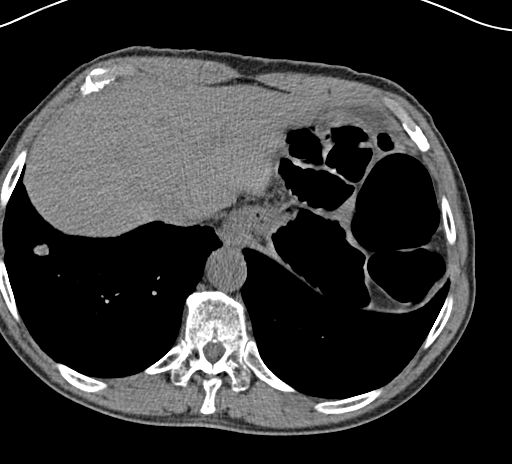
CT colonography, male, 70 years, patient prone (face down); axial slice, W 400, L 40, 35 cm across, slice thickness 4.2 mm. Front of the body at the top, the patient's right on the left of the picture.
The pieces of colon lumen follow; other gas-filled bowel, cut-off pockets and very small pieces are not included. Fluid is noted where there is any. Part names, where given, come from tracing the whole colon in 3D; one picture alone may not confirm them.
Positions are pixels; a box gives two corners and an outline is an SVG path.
Height: about 17 cm above the top of the iliac crests. 3 separate pieces of colon lumen.
1. Left colic (splenic) flexure running into the transverse colon, on the patient's left: x1=353 y1=155 x2=438 y2=249; 4.4 cm wide.
2. Descending colon near the left colic (splenic) flexure, on the patient's left: x1=369 y1=250 x2=431 y2=300; 2.8 cm wide.
3. Descending colon, on the patient's left: x1=434 y1=258 x2=442 y2=276; 0.5 cm wide.